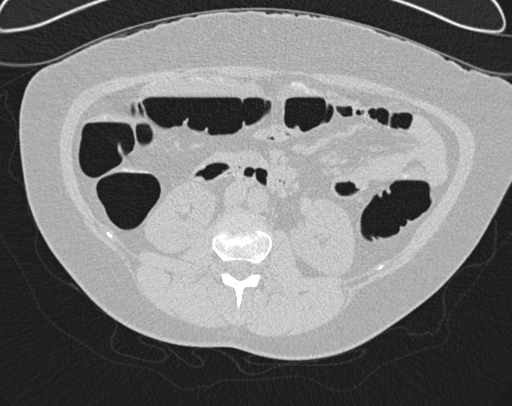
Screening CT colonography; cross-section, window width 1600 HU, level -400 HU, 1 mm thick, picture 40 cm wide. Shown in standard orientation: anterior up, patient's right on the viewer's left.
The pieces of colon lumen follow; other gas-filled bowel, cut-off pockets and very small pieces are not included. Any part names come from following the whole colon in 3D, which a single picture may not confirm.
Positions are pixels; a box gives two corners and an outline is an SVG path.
Position: prone (face down), as the fluid layers on the front side.
Level: about 8 cm above the top of the iliac crests. The open lumen of the colon shows in 6 places.
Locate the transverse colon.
On the patient's right, x1=79 y1=114 x2=133 y2=176, 3.0 cm wide, about 10% fluid, not tagged, about 50 HU, up to 8 mm deep, fluid at x1=87 y1=114 x2=125 y2=123; on the patient's right, x1=136 y1=125 x2=151 y2=142, 1.1 cm wide, filled with gas; on the patient's right, x1=137 y1=74 x2=269 y2=134, 4.0 cm wide, about 40% fluid, untagged (40 HU), up to 24 mm deep, fluid at x1=137 y1=74 x2=265 y2=104; on the patient's left, x1=285 y1=82 x2=332 y2=130, 3.0 cm wide, fluid fills about 25%, not tagged, about 80 HU, up to 13 mm deep, fluid at x1=285 y1=82 x2=322 y2=98.
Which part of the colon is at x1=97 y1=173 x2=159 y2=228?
Ascending colon, 3.8 cm wide, gas only.
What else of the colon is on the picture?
Descending colon, on the patient's left, outline M416 169L425 175L424 182L428 186L430 201L428 207L416 217L407 218L405 224L400 225L393 234H370V239L365 237L361 222L364 210L376 195L381 198L384 191L388 195L391 193L390 186L397 176Z, 3.0 cm wide, about 10% fluid, untagged (40 HU), up to 10 mm deep, fluid at x1=395 y1=169 x2=425 y2=181.